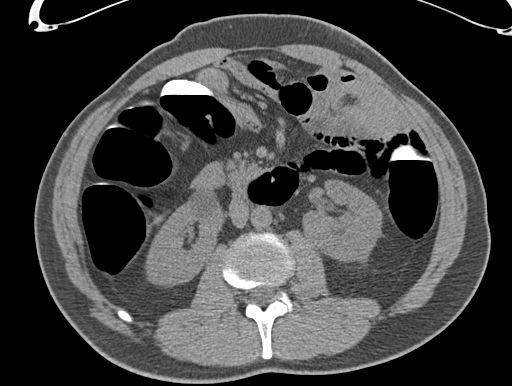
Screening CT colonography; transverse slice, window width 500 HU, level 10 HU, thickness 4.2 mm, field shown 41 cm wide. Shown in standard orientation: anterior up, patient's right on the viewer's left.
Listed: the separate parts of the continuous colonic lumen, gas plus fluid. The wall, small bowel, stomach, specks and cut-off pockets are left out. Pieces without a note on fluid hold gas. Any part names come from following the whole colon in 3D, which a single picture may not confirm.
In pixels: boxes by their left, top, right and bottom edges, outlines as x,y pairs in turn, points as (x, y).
Patient prone (face down): fluid settles along the anterior wall.
Height: about 6 cm above the iliac crests. The open lumen of the colon shows in 5 places.
1. Ascending colon near the right colic (hepatic) flexure, on the patient's right: (l=83, t=186, r=144, b=272); 4.7 cm wide.
2. Transverse colon, on the patient's right: (l=94, t=129, r=170, b=185); 3.8 cm wide.
3. Transverse colon, on the patient's right: outline (136,108,149,109,155,112,159,117,159,123,153,134,138,126,127,123,121,119,121,116,126,111); 1.7 cm wide.
4. Transverse colon, on the patient's right: outline (172,80,187,80,208,88,212,93,211,99,232,118,232,131,228,134,220,133,214,116,210,112,205,112,201,115,208,127,208,135,204,135,164,107,161,92,164,85); 3.1 cm wide; about 30% fluid, contrast-tagged, about 720 HU, up to 15 mm deep, fluid at (l=161, t=80, r=212, b=98).
5. Descending colon, on the patient's left: (l=390, t=147, r=436, b=235); 3.6 cm wide; 10% of it is fluid, tagged (500 HU), up to 13 mm deep, fluid at (l=391, t=147, r=427, b=162).
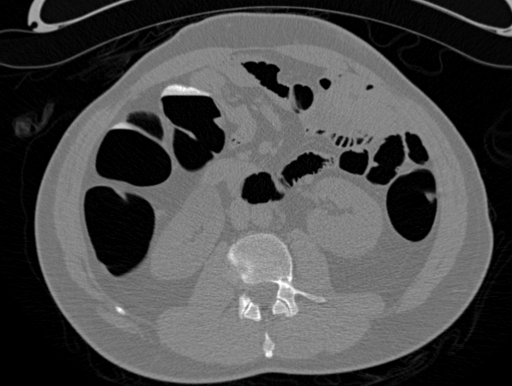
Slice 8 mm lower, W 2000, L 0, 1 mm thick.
The open lumen of the colon shows in 5 places.
1. Ascending colon near the right colic (hepatic) flexure, on the patient's right: (l=84, t=187, r=153, b=275); 4.8 cm wide.
2. Transverse colon, on the patient's right: (l=96, t=130, r=170, b=185); 4.0 cm wide; gas, with bright residue at its wall.
3. Transverse colon, on the patient's right: outline (137,114,140,116,145,114,148,119,155,117,158,120,162,132,159,138,141,126,129,121,131,116,135,116); 1.1 cm wide.
4. Transverse colon, on the patient's right: (l=162, t=85, r=223, b=169); 3.3 cm wide; fluid fills about 10%, contrast-tagged, about 580 HU, up to 10 mm deep, fluid at (l=162, t=85, r=210, b=97).
5. Descending colon, on the patient's left: (l=387, t=170, r=436, b=240); 3.5 cm wide.
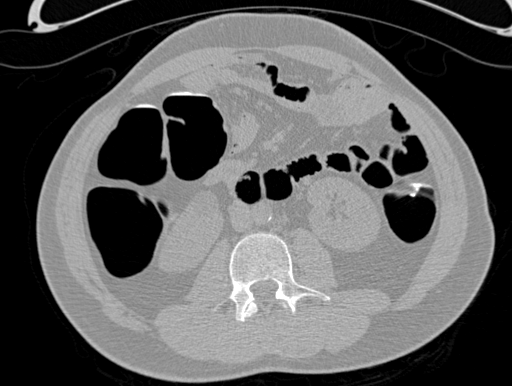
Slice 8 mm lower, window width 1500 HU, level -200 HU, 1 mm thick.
Colon lumen: 4 pieces.
1. Ascending colon, on the patient's right: (l=87, t=187, r=161, b=276); 5.1 cm wide.
2. Transverse colon, on the patient's right: (l=98, t=108, r=166, b=184); 4.5 cm wide; gas, with bright residue at its wall.
3. Transverse colon, on the patient's right: (l=163, t=92, r=226, b=179); 4.0 cm wide; under 5% fluid, tagged bright, near 440 HU, up to 4 mm deep, fluid at (l=185, t=92, r=200, b=96).
4. Descending colon, on the patient's left: (l=383, t=192, r=434, b=241); 3.4 cm wide; a little fluid, up to 5 mm deep, fluid at (l=405, t=192, r=416, b=197).